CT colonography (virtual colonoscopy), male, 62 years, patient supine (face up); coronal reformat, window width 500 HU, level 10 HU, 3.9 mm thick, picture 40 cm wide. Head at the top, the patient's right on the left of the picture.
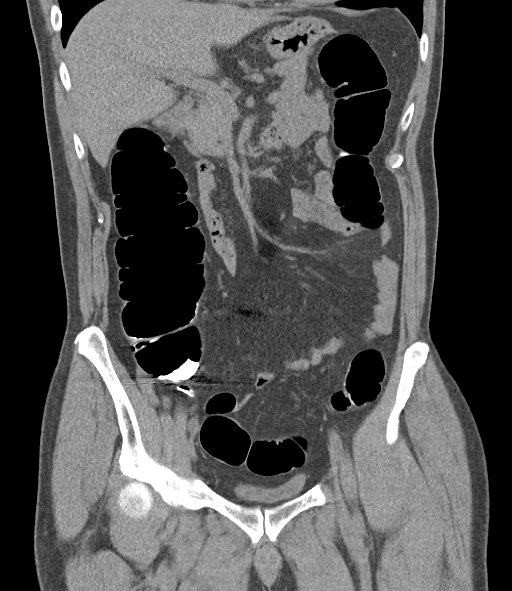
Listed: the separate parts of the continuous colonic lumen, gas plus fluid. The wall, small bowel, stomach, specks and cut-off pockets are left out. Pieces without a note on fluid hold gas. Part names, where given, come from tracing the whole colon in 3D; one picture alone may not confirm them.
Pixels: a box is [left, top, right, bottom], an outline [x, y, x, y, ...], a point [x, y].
The open lumen of the colon shows in 9 places.
Stretch from the ascending colon to the cecum, on the patient's right, at [112, 129, 203, 336]: 5.6 cm wide, gas, with bright residue at its wall. Cecum, on the patient's right, at [136, 328, 199, 379]: 3.4 cm wide, 15% of it is fluid, tagged bright, near 2970 HU, fluid at [159, 358, 198, 379]. Sigmoid colon, near the midline, at [201, 417, 249, 464]: 3.0 cm wide. Sigmoid colon, near the midline, at [248, 440, 303, 473]: 2.3 cm wide. Left colic (splenic) flexure, on the patient's left, at [320, 36, 385, 95]: 3.5 cm wide. Sigmoid colon, on the patient's left, at [333, 394, 349, 408]: 0.9 cm wide. Descending colon, on the patient's left, at [334, 157, 382, 225]: 3.0 cm wide. Descending colon, on the patient's left, at [335, 90, 389, 153]: 3.7 cm wide. Sigmoid-descending junction, on the patient's left, at [348, 351, 383, 403]: 2.3 cm wide.